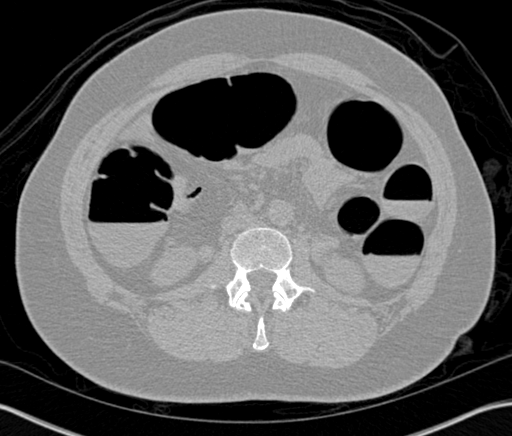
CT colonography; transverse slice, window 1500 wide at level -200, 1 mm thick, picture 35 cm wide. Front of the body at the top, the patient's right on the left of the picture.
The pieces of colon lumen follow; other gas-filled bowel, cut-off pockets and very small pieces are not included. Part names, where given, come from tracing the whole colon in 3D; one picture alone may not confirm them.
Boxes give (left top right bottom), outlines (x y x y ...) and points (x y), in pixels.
Position: supine (face up), as the fluid layers on the back side.
Level: about 8 cm above the top of the iliac crests. Colon lumen: 6 pieces.
1. Ascending colon, on the patient's right: (88 147 172 267); 4.6 cm wide; about 35% fluid, not tagged, about 40 HU, up to 34 mm deep, fluid at (88 219 167 267).
2. Transverse colon, near the midline: (153 73 295 160); 5.3 cm wide; a little fluid, untagged (40 HU), up to 8 mm deep, fluid at (235 144 259 154).
3. Transverse colon, on the patient's left: (328 101 401 176); 4.6 cm wide; under 5% fluid, up to 6 mm deep, fluid at (355 169 372 176).
4. Sigmoid colon, on the patient's left: (338 197 378 233); 2.3 cm wide; gas-filled, no fluid.
5. Descending colon, on the patient's left: (362 220 422 287); 4.0 cm wide; fluid fills about 50%, not tagged, about 40 HU, up to 25 mm deep, fluid at (362 252 422 287).
6. Sigmoid colon, on the patient's left: (380 165 433 218); 3.1 cm wide; about 40% fluid, untagged (50 HU), up to 16 mm deep, fluid at (380 195 433 218).